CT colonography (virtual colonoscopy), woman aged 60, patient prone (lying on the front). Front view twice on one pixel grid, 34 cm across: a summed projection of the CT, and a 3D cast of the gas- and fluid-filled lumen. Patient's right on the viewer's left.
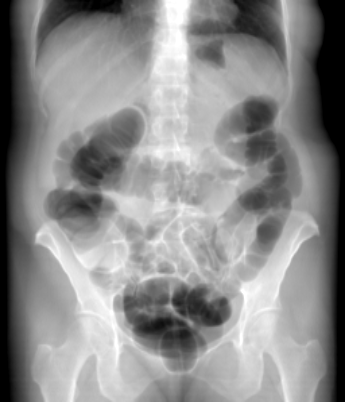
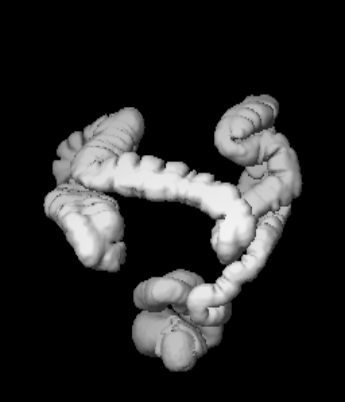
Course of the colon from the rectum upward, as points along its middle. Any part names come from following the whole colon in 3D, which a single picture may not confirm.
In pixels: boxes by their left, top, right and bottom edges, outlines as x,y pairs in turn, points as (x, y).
Rectum: (177, 362), (160, 336), (161, 329), (179, 334).
Rectosigmoid region: (179, 334), (204, 321), (186, 291).
Sigmoid colon: (186, 291), (152, 297), (155, 299), (178, 294), (200, 299), (221, 306), (219, 306), (198, 302), (230, 286), (256, 258).
Junction of the sigmoid and descending colon: (256, 258), (268, 235), (275, 214), (279, 200).
Descending colon: (279, 200), (250, 196), (274, 177), (262, 156), (261, 121).
Left colic (splenic) flexure: (261, 121), (251, 117), (237, 123).
Transverse colon: (237, 123), (235, 152), (270, 147), (287, 177), (259, 200), (234, 228), (225, 255), (231, 230), (232, 198), (196, 190), (157, 182), (119, 177), (90, 170), (110, 145).
Hepatic flexure: (110, 145), (124, 132), (94, 154).
Ascending colon: (94, 154), (84, 185), (73, 209), (72, 211).
Upper cecum or lowest ascending colon: (72, 211), (72, 219).
Cecum: (72, 219), (83, 234), (87, 243).
Centerline length 164 cm. It holds 1,310 mL of gas and 110 mL of fluid. The largest share of the fluid, 40 mL, is in the transverse colon. Widest in the upper cecum or lowest ascending colon, 3.6 cm. The splenic flexure is 10 cm and the hepatic flexure 7 cm above the top of the iliac crests. The transverse colon reaches down to 5 cm below the top of the iliac crests.